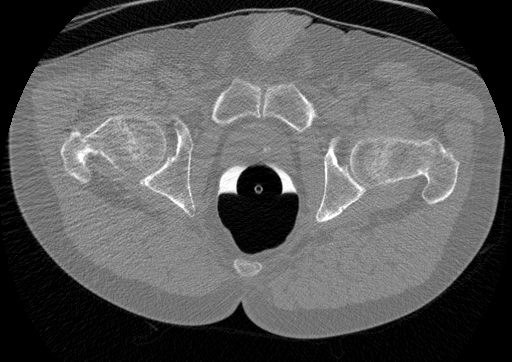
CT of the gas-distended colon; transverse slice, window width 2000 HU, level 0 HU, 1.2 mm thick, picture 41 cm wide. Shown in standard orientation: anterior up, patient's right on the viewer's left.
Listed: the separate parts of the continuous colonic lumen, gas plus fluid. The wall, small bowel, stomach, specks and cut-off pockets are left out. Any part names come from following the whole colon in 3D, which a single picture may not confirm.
In pixels: boxes by their left, top, right and bottom edges, outlines as x,y pairs in turn, points as (x, y).
The fluid lies against the front wall of the bowel, so the patient is prone (face down).
Height: about 16 cm below the top of the iliac crests. Colon lumen: one piece.
1. Rectum, near the midline: (l=218, t=166, r=297, b=253); 6.1 cm wide; about 15% fluid, tagged (960 HU), up to 24 mm deep, fluid at (l=219, t=166, r=245, b=195) and (l=273, t=166, r=295, b=194).